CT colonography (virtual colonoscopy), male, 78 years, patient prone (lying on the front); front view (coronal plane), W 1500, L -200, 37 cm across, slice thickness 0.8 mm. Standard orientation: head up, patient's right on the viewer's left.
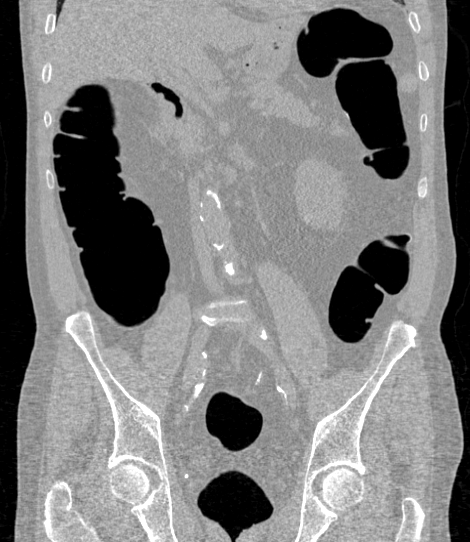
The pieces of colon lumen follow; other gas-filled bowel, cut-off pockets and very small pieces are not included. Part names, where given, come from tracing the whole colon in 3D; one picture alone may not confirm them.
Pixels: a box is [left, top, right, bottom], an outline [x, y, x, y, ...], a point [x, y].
7 separate pieces of colon lumen.
1. Colonic loop, on the patient's right: outline [92, 85, 107, 92, 111, 108, 111, 132, 118, 148, 114, 159, 120, 169, 116, 175, 123, 183, 123, 190, 118, 193, 124, 195, 123, 201, 133, 198, 150, 210, 151, 224, 159, 228, 168, 259, 164, 289, 153, 313, 133, 325, 118, 322, 97, 303, 81, 261, 84, 248, 78, 246, 73, 235, 76, 227, 68, 224, 61, 202, 60, 192, 66, 187, 59, 184, 55, 170, 54, 159, 61, 156, 54, 153, 56, 135, 87, 137, 63, 131, 60, 120, 66, 111, 83, 110, 69, 106, 68, 102, 78, 89]; 6.5 cm wide; filled with gas.
2. Rectum, near the midline: outline [232, 471, 250, 478, 272, 507, 269, 516, 243, 528, 234, 541, 219, 522, 204, 514, 198, 505, 201, 492, 215, 478]; 4.2 cm wide; filled with gas.
3. Colonic loop, near the midline: [206, 392, 261, 450]; 3.4 cm wide; filled with gas.
4. Colonic loop, on the patient's left: outline [339, 8, 352, 10, 384, 28, 390, 37, 391, 48, 388, 53, 378, 56, 336, 57, 337, 61, 327, 75, 312, 75, 301, 63, 298, 38, 303, 31, 305, 35, 309, 33, 311, 17]; 3.8 cm wide; filled with gas.
5. Colonic loop, on the patient's left: outline [375, 241, 405, 252, 408, 259, 406, 281, 395, 293, 389, 293, 375, 282, 373, 286, 382, 293, 382, 299, 372, 317, 364, 319, 369, 327, 361, 338, 346, 341, 337, 335, 329, 322, 332, 294, 346, 267, 368, 273, 359, 264, 359, 256]; 3.5 cm wide; gas only.
6. Colonic loop, on the patient's left: outline [379, 59, 395, 79, 405, 136, 402, 144, 408, 149, 405, 167, 391, 178, 383, 177, 364, 162, 366, 157, 372, 161, 373, 154, 385, 148, 366, 146, 336, 90, 342, 68]; 4.5 cm wide; filled with gas.
7. Colonic loop, on the patient's left: [388, 236, 408, 246]; 0.7 cm wide; gas-filled, no fluid.